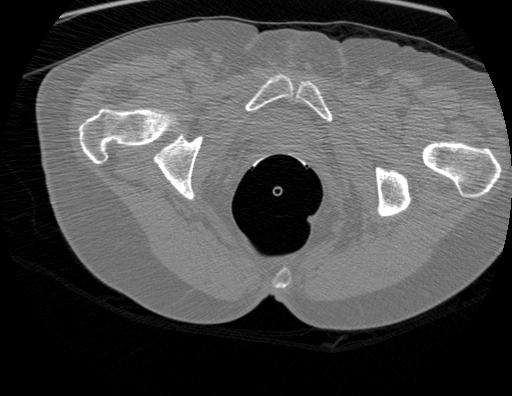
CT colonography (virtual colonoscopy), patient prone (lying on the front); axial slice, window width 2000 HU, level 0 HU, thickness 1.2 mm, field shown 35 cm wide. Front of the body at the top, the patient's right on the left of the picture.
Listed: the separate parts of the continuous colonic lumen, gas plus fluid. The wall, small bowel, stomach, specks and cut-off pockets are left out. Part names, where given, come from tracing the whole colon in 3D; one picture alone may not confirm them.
Boxes give (left top right bottom), outlines (x y x y ...) and points (x y), in pixels.
The slice lies about 15 cm below the top of the iliac crests. One piece of colon lumen.
1. Rectum, near the midline: (232 155 322 254); 5.1 cm wide; gas, with bright residue at its wall.